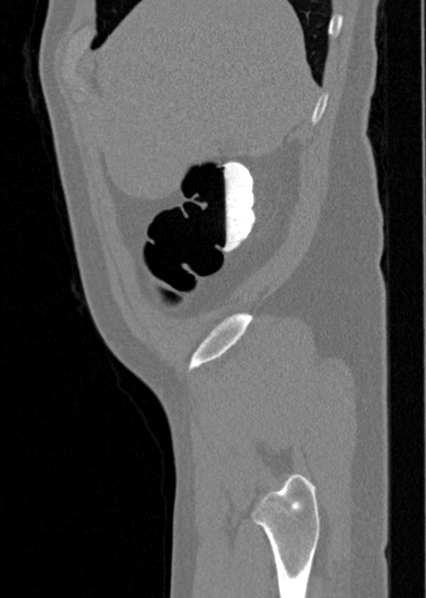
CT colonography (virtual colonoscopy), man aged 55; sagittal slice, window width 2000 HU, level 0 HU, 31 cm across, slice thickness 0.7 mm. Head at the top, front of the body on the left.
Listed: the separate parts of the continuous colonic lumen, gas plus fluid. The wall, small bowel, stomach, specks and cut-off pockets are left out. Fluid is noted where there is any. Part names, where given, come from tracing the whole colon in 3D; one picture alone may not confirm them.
Pixels: a box is [left, top, right, bottom], an outline [x, y, x, y, ...], a point [x, y].
The fluid lies against the back wall of the bowel, so the patient is supine (lying on the back).
The plane lies 12 cm right of the midline. One piece of colon lumen.
1. Ascending colon near the cecum: outline [205, 164, 216, 168, 242, 165, 248, 170, 252, 178, 254, 221, 238, 245, 221, 253, 226, 257, 214, 272, 200, 275, 182, 262, 180, 266, 195, 282, 189, 290, 178, 290, 149, 268, 145, 246, 148, 242, 154, 245, 155, 241, 148, 231, 164, 210, 177, 207, 188, 218, 185, 203, 193, 203, 202, 210, 208, 207, 206, 201, 195, 198, 200, 196, 197, 192, 187, 197, 182, 189, 190, 169]; 3.8 cm wide; about 25% fluid, contrast-tagged, about 1350 HU, up to 25 mm deep, fluid at [220, 165, 254, 252].